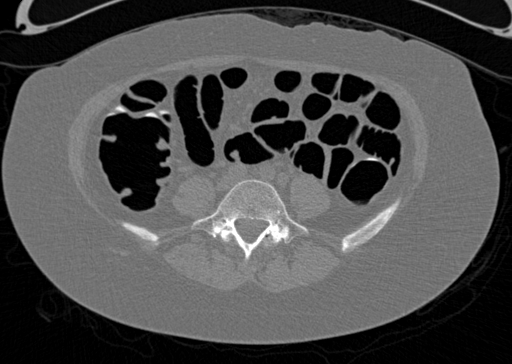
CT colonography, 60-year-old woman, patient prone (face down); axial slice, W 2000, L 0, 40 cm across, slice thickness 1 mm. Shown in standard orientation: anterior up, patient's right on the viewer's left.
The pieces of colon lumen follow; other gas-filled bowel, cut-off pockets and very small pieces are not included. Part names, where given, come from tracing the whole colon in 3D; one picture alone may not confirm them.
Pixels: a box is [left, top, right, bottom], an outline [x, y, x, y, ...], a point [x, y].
The slice lies at the iliac crests. Colon lumen: 2 pieces.
1. Cecum near the ascending colon, on the patient's right: [100, 107, 169, 209]; 4.0 cm wide; a little fluid, tagged (530 HU), up to 7 mm deep, fluid at [109, 107, 123, 115] and [146, 112, 161, 118].
2. Junction of the sigmoid and descending colon, on the patient's left: [341, 161, 387, 202]; 2.6 cm wide; gas, with bright residue at its wall.